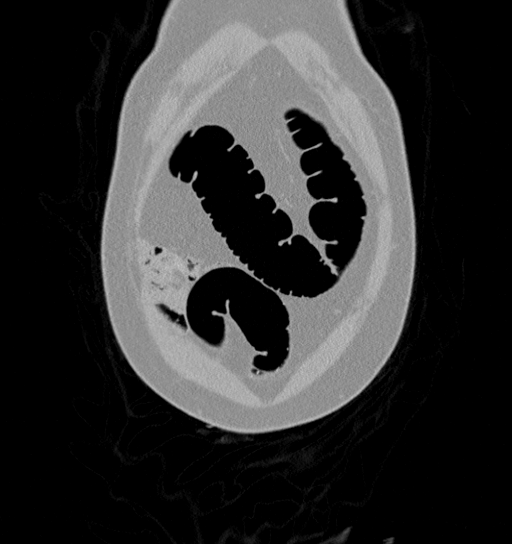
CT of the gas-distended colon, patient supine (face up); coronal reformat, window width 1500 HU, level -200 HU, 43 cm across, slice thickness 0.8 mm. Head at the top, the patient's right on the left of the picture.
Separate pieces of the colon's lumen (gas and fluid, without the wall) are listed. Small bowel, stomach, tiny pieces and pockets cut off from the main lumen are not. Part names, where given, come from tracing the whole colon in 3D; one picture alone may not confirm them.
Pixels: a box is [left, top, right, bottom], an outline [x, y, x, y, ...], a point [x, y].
3 separate pieces of colon lumen.
1. Transverse colon, across the midline: outline [205, 126, 232, 136, 227, 152, 236, 145, 246, 152, 252, 162, 246, 172, 257, 170, 264, 183, 254, 197, 270, 196, 271, 212, 282, 210, 290, 220, 291, 233, 277, 245, 303, 236, 336, 277, 327, 289, 298, 296, 265, 283, 215, 229, 202, 205, 205, 197, 193, 188, 198, 171, 188, 182, 179, 170, 172, 173, 170, 159, 183, 137]; 4.4 cm wide; no fluid.
2. Sigmoid colon, near the midline: outline [219, 268, 243, 271, 274, 292, 286, 310, 287, 354, 275, 368, 266, 370, 254, 364, 255, 357, 266, 357, 268, 352, 257, 350, 247, 339, 230, 313, 228, 298, 224, 301, 225, 312, 210, 311, 222, 318, 223, 333, 218, 343, 209, 342, 192, 329, 187, 315, 190, 292, 204, 275]; 4.0 cm wide; gas only.
3. Transverse colon, on the patient's left: outline [294, 110, 322, 127, 341, 152, 341, 159, 349, 165, 362, 193, 365, 213, 359, 217, 359, 240, 340, 270, 326, 253, 326, 245, 336, 245, 338, 240, 319, 237, 309, 219, 314, 205, 335, 204, 338, 197, 314, 197, 307, 182, 323, 170, 307, 174, 301, 166, 302, 155, 323, 142, 306, 148, 297, 144, 293, 135, 301, 129, 291, 131, 288, 123, 296, 117, 286, 117]; 3.1 cm wide; no fluid.